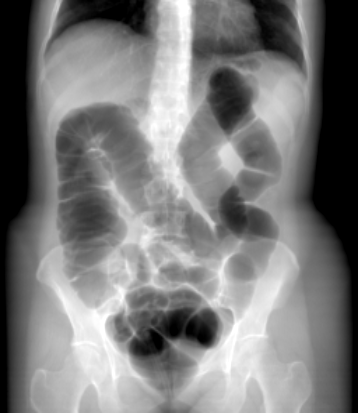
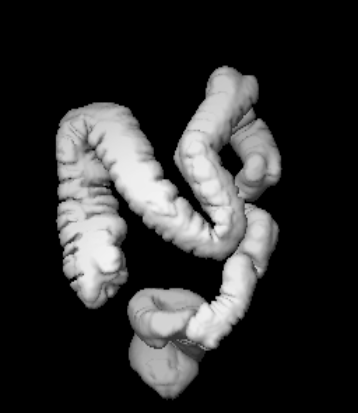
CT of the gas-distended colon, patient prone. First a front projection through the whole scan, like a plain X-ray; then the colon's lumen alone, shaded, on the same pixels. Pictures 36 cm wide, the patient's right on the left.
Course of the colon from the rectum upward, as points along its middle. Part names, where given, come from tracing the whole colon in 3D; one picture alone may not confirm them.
Boxes give (left top right bottom), outlines (x y x y ...) and points (x y), in pixels.
Rectum: (163 392) to (171 357) to (155 352) to (170 345).
Upper rectum or lowest sigmoid colon: (170 345) to (193 334) to (189 313).
Sigmoid colon: (189 313) to (153 300) to (150 322) to (174 323) to (209 325) to (199 330) to (223 314) to (237 298).
Sigmoid-descending junction: (237 298) to (236 267) to (256 252) to (261 236).
Descending colon: (261 236) to (251 224) to (233 204) to (253 182) to (261 157) to (250 140) to (234 113) to (229 95).
Splenic flexure: (229 95) to (228 82) to (215 116).
Transverse colon: (215 116) to (196 143) to (205 178) to (227 210) to (215 242) to (180 224) to (152 198) to (133 167) to (119 137).
Right colic (hepatic) flexure: (119 137) to (90 123) to (73 143).
Ascending colon: (73 143) to (80 180) to (86 198).
Upper cecum or lowest ascending colon: (86 198) to (86 231).
Cecum: (86 231) to (95 258) to (97 267).
Centerline length 142 cm. It holds 1,710 mL of gas and 40 mL of fluid. Widest in the transverse colon, 4.1 cm. The splenic flexure is 15 cm and the hepatic flexure 11 cm above the top of the iliac crests.